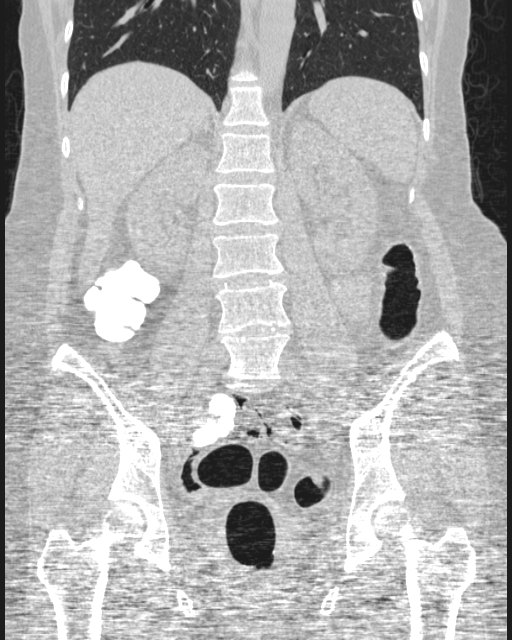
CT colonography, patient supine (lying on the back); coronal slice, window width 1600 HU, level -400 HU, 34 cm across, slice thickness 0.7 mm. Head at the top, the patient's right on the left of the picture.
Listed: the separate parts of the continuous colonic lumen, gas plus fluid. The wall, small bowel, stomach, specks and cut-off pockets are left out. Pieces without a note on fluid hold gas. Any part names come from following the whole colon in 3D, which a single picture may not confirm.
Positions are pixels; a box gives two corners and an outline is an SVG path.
6 separate pieces of colon lumen.
| Part | Side | Place | Width | Content |
| --- | --- | --- | --- | --- |
| ascending colon | on the patient's right | outline M127 261L137 262L157 281L158 290L151 301L139 302L143 305L144 315L132 335L125 341H108L97 333L96 312L87 307L85 297L90 290H101L103 287L97 281L106 273L118 270Z | 3.1 cm | fluid-filled, almost no gas, contrast-tagged, about 1090 HU |
| sigmoid colon | near the midline | x1=198 y1=445 x2=251 y2=486 | 2.6 cm | gas |
| rectum | near the midline | x1=226 y1=502 x2=274 y2=568 | 3.0 cm | gas-filled; some tagged residue lies along the wall |
| sigmoid colon | near the midline | x1=259 y1=452 x2=285 y2=491 | 1.8 cm | gas |
| sigmoid colon | on the patient's left | x1=295 y1=477 x2=322 y2=506 | 1.6 cm | gas |
| descending colon near the sigmoid colon | on the patient's left | x1=380 y1=245 x2=419 y2=339 | 2.3 cm | gas |